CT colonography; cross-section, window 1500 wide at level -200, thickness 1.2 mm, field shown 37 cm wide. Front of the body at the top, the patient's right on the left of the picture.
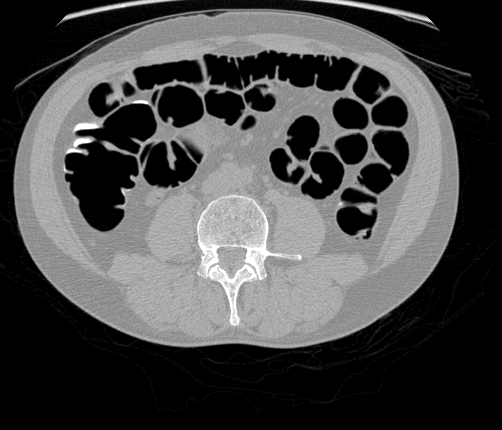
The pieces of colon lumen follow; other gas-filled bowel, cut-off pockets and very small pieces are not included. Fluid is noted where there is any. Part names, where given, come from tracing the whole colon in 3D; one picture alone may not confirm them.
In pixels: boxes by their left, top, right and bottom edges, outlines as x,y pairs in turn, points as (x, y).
Patient prone: fluid settles along the anterior wall.
Height: about 2 cm above the top of the iliac crests. 3 separate pieces of colon lumen.
1. Stretch from the ascending colon to the cecum, on the patient's right: outline (136,100,148,103,155,129,144,140,129,137,139,146,136,152,106,139,98,141,107,151,134,157,137,165,137,174,128,176,133,186,120,186,123,202,113,206,123,211,122,217,110,229,100,230,87,221,80,200,71,190,71,182,66,180,66,174,74,173,66,168,67,150,80,138,87,138,90,143,97,141,90,134,78,134,78,124,91,123,97,129,103,128,108,117); 3.7 cm wide; about 5% fluid, tagged bright, near 820 HU, fluid at (l=138, t=100, r=148, b=104), (l=75, t=123, r=96, b=131) and (l=67, t=138, r=89, b=154).
2. Descending colon, on the patient's left: (l=337, t=207, r=376, b=234); 1.9 cm wide.
3. Descending colon, on the patient's left: outline (347,189,358,191,370,196,375,199,375,202,369,200,352,202,343,199,341,196); 0.9 cm wide.
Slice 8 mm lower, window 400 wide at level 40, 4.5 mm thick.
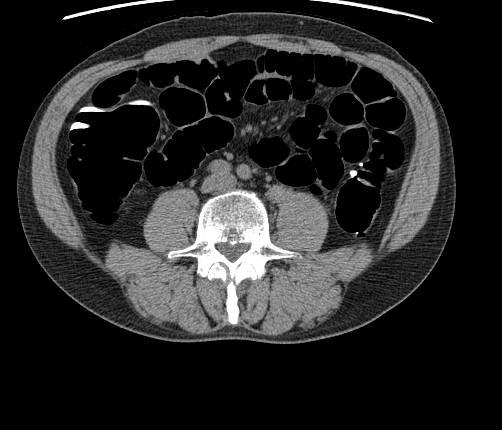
3 separate pieces of colon lumen.
1. Stretch from the ascending colon to the cecum, on the patient's right: outline (137,101,148,103,158,122,154,139,144,147,141,158,122,152,118,155,122,162,140,166,138,178,125,194,99,196,119,202,113,210,88,209,80,196,88,192,78,184,69,166,71,160,79,164,84,160,72,152,72,147,85,148,88,144,71,139,71,126,81,123,89,129,89,121,78,119,81,113,110,114); 3.5 cm wide; about 5% fluid, near 150 HU, up to 7 mm deep, fluid at (l=128, t=101, r=150, b=109) and (l=71, t=123, r=86, b=130).
2. Descending colon, on the patient's left: (l=337, t=179, r=379, b=232); 2.7 cm wide.
3. Sigmoid-descending junction, on the patient's left: (l=366, t=163, r=382, b=169); 0.6 cm wide.
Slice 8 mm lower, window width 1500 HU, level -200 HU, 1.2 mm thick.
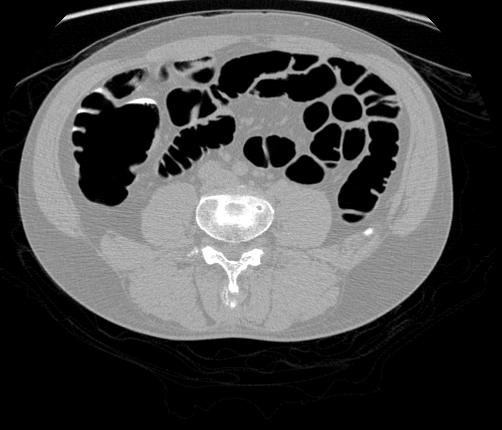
Colon lumen: 3 pieces.
1. Stretch from the ascending colon to the cecum, on the patient's right: (l=73, t=89, r=158, b=205); 4.4 cm wide; under 5% fluid, contrast-tagged, about 880 HU, up to 6 mm deep, fluid at (l=129, t=98, r=154, b=105).
2. Descending colon near the sigmoid colon, on the patient's left: outline (371,122,391,123,397,129,397,139,394,142,397,150,390,158,395,165,388,176,382,178,385,182,381,184,384,187,381,192,372,187,369,189,377,197,369,210,340,207,338,197,341,188,363,159,371,154,369,145,372,138,368,127); 2.2 cm wide.
3. Descending colon, on the patient's left: (l=343, t=214, r=361, b=221); 0.6 cm wide.